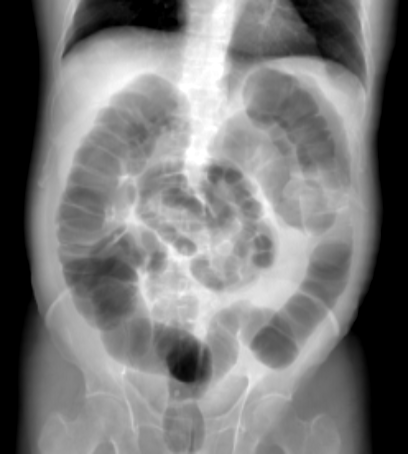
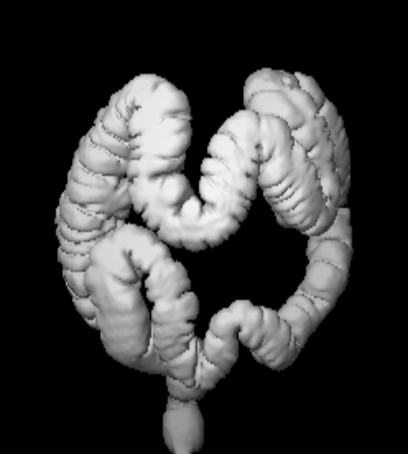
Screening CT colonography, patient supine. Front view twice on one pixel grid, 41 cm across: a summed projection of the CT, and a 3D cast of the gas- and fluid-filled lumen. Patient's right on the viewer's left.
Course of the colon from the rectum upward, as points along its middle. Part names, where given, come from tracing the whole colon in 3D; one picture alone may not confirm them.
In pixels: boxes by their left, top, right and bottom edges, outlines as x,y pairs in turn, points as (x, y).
Rectum: (190, 443) to (178, 409) to (189, 382) to (187, 369).
Rectosigmoid region: (187, 369) to (187, 359) to (162, 347).
Sigmoid colon: (162, 347) to (131, 346) to (124, 317) to (112, 283) to (124, 246) to (155, 258) to (167, 293) to (173, 331) to (180, 359) to (206, 371) to (224, 345) to (243, 318) to (271, 339) to (271, 352) to (279, 344).
Junction of the sigmoid and descending colon: (279, 344) to (303, 317) to (326, 287) to (332, 269).
Descending colon: (332, 269) to (336, 250) to (321, 219) to (324, 179) to (328, 159) to (318, 127) to (307, 113).
Splenic flexure: (307, 113) to (277, 93) to (263, 99).
Transverse colon: (263, 99) to (290, 119) to (299, 148) to (314, 175) to (297, 209) to (295, 204) to (285, 173) to (262, 142) to (233, 155) to (227, 193) to (208, 225) to (173, 219) to (155, 185) to (159, 149) to (164, 129).
Right colic (hepatic) flexure: (164, 129) to (152, 104) to (126, 129).
Ascending colon: (126, 129) to (105, 158) to (94, 193) to (86, 209).
Upper cecum or lowest ascending colon: (86, 209) to (89, 247).
Cecum: (89, 247) to (99, 281).
The colon measures 193 cm along its middle. Gas 3,280 mL, fluid 220 mL. The largest share of the fluid, 90 mL, is in the transverse colon. The lumen is widest in the cecum (5.2 cm). Above the top of the iliac crests, the splenic flexure rises 18 cm and the hepatic flexure 17 cm. The sigmoid colon loops up to 3 cm above the top of the iliac crests.